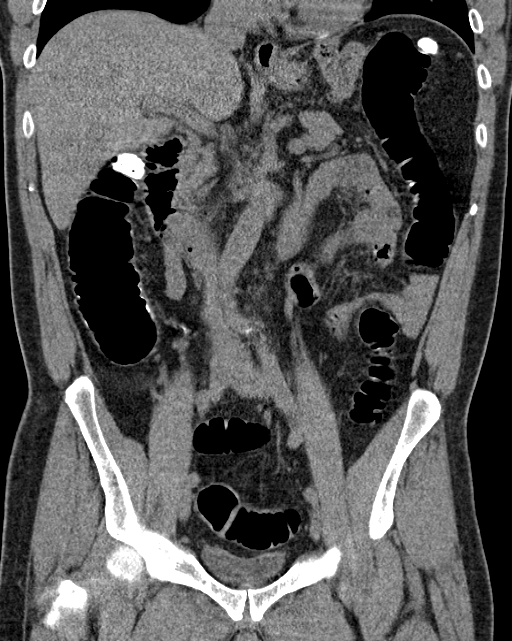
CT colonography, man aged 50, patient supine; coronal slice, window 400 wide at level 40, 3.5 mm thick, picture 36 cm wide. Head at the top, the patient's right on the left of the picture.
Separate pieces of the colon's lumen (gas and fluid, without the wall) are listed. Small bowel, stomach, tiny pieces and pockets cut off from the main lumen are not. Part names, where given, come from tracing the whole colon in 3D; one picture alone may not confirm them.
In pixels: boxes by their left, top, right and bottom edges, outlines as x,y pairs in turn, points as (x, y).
The open lumen of the colon shows in 9 places.
| Part | Side | Place | Width | Content |
| --- | --- | --- | --- | --- |
| ascending colon near the cecum | on the patient's right | outline (86,199,126,207,115,218,127,224,131,254,125,263,137,277,137,296,144,302,153,330,153,342,135,360,120,362,103,349,96,336,104,330,90,326,80,303,82,297,76,290,80,283,74,279,79,273,72,267,71,238,74,223,82,212,79,206) | 4.0 cm | gas only |
| ascending colon near the hepatic flexure | on the patient's right | outline (104,170,110,170,112,173,126,178,134,185,134,188,131,188,129,190,131,193,129,199,113,197,107,193,93,189,93,183,95,181,104,183,110,182,104,177,100,176) | 1.5 cm | no fluid |
| ascending colon near the hepatic flexure | on the patient's right | (l=111, t=155, r=143, b=177) | 1.4 cm | filled with fluid, contrast-tagged, about 1040 HU |
| sigmoid colon | on the patient's right | (l=199, t=487, r=234, b=527) | 2.0 cm | gas-filled, no fluid |
| sigmoid colon | near the midline | (l=228, t=511, r=287, b=547) | 2.2 cm | filled with gas |
| junction of the sigmoid and descending colon | on the patient's left | outline (369,382,378,384,379,387,384,388,382,393,385,394,385,396,375,396,373,398,382,405,380,408,379,406,373,406,370,410,371,414,378,414,378,417,377,419,374,417,356,418,353,416,353,412,357,409,356,406,358,404,355,399,356,395,360,394,370,398,372,396,369,392,363,389,365,384) | 1.1 cm | gas-filled, no fluid |
| descending colon | on the patient's left | (l=361, t=310, r=396, b=345) | 1.9 cm | gas only |
| descending colon running into the left colic (splenic) flexure | on the patient's left | outline (392,35,406,39,413,51,428,59,426,66,419,66,425,75,418,88,407,93,423,152,433,159,452,219,446,252,433,265,423,263,406,249,413,227,422,221,415,215,419,206,417,196,404,173,403,166,410,161,392,156,385,145,387,137,380,134,364,106,366,61,373,49) | 3.8 cm | almost all gas |
| left colic (splenic) flexure | on the patient's left | (l=419, t=38, r=435, b=51) | 0.9 cm | fluid-filled, almost no gas, tagged (1690 HU) |